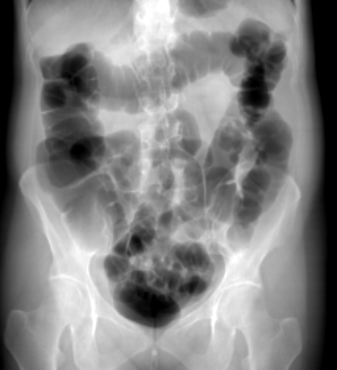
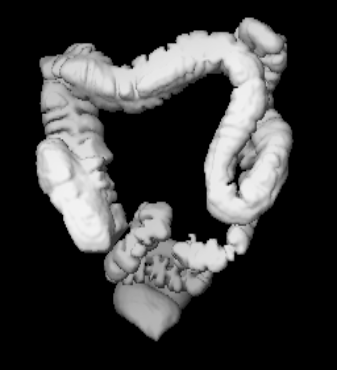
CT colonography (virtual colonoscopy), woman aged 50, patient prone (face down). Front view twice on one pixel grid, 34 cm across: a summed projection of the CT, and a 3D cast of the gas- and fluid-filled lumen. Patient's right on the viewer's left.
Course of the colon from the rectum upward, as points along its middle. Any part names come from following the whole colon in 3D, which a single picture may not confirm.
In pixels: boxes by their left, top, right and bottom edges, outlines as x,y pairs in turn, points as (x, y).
Rectum: (155, 330) to (143, 305) to (144, 289) to (163, 289).
Upper rectum or lowest sigmoid colon: (163, 289) to (183, 266) to (151, 252).
Sigmoid colon: (151, 252) to (141, 234) to (153, 213) to (144, 234) to (123, 256) to (115, 265) to (151, 270) to (186, 284) to (203, 261) to (185, 253) to (210, 256) to (239, 238).
Sigmoid-descending junction: (239, 238) to (248, 212) to (257, 177) to (256, 160).
Descending colon: (256, 160) to (229, 140) to (252, 118) to (261, 79) to (265, 45) to (252, 46).
Left colic (splenic) flexure: (252, 46) to (253, 33) to (276, 51) to (270, 65).
Transverse colon: (270, 65) to (255, 98) to (265, 128) to (276, 151) to (261, 188) to (234, 210) to (217, 177) to (231, 138) to (248, 105) to (245, 68) to (214, 52) to (178, 68) to (144, 89) to (106, 85) to (90, 73).
Hepatic flexure: (90, 73) to (71, 60) to (71, 79).
Ascending colon: (71, 79) to (68, 116) to (74, 152) to (74, 157).
Cecum-ascending junction: (74, 157) to (76, 180).
Cecum: (76, 180) to (91, 215).
The colon measures 179 cm along its middle. Lumen volume: 1,560 mL gas, 150 mL fluid. The lumen is widest in the cecum (4.5 cm). The splenic flexure is 13 cm and the hepatic flexure 10 cm above the top of the iliac crests. The transverse colon dips 5 cm below the top of the iliac crests.